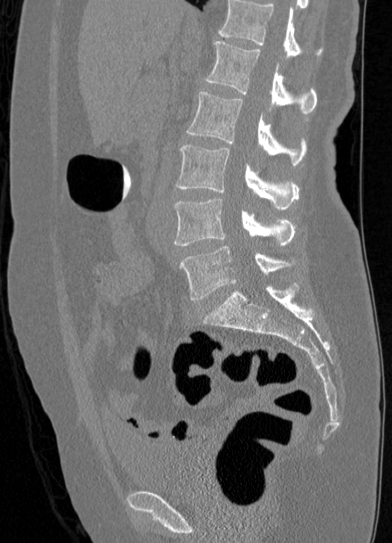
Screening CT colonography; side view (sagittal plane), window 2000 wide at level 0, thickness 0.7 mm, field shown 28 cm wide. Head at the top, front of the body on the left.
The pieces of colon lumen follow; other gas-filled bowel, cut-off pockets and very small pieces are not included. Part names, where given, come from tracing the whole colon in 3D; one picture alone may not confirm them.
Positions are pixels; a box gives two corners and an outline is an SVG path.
Position: supine (lying on the back), as the fluid layers on the back side.
The plane lies in the midline. 6 separate pieces of colon lumen.
1. Transverse colon: x1=67 y1=155 x2=130 y2=211; 3.6 cm wide; about 10% fluid, contrast-tagged, about 860 HU, up to 8 mm deep, fluid at x1=120 y1=164 x2=130 y2=198.
2. Sigmoid colon: outline M198 331L218 343L220 348L216 346L210 352L212 357L210 366L205 368L196 362L188 365L186 375L189 378L203 375L209 378V391L193 404L179 391L173 365L178 347L181 344L193 343L190 336Z; 1.6 cm wide; gas-filled, no fluid.
3. Rectum: outline M254 412L290 421V429L304 434V437H289L286 443L266 437L254 438L273 457L262 468L264 486L258 498L245 504L237 503L228 498L219 482L217 456L236 423Z; 3.2 cm wide; under 5% fluid, up to 11 mm deep, fluid at x1=290 y1=430 x2=304 y2=438.
4. Sigmoid colon: outline M244 352L250 354L253 353L250 357L248 372L245 378L241 380H235L231 378L225 370H222V365L224 360L227 357L228 359L230 355L238 357Z; 1.6 cm wide; gas-filled, no fluid.
5. Rectosigmoid region: x1=257 y1=349 x2=295 y2=385; 1.6 cm wide; filled with gas.
6. Rectosigmoid region: outline M297 390H300L308 396L310 409L307 413L298 410L297 411L284 408L275 402L277 398L296 392Z; 1.4 cm wide; gas only.